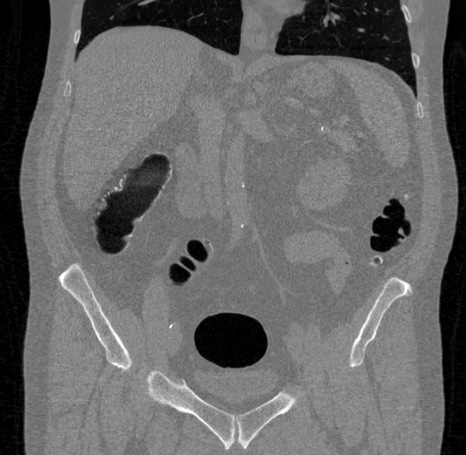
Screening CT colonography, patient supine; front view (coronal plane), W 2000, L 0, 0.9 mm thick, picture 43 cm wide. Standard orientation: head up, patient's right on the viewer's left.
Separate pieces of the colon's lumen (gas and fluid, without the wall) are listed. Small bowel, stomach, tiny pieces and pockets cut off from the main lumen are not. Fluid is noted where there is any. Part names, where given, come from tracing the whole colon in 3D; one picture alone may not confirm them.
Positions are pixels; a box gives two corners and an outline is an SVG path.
Colon lumen: 6 pieces.
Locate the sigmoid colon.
On the patient's right, x1=171 y1=264 x2=189 y2=281, 1.3 cm wide; on the patient's right, x1=182 y1=258 x2=194 y2=269, 0.6 cm wide; on the patient's right, x1=188 y1=241 x2=206 y2=260, 1.4 cm wide; sigmoid colon near the rectum, near the midline, x1=195 y1=313 x2=266 y2=367, 4.8 cm wide.
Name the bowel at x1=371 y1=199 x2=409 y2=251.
Junction of the sigmoid and descending colon, 1.8 cm wide.
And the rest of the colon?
Hepatic flexure running into the ascending colon, on the patient's right, outline M152 153L166 156L170 165L168 179L159 187L156 198L139 220L132 224L123 250L116 254L106 253L95 235L101 231L97 219L106 206L104 198L115 188H121V180L126 174Z, 3.5 cm wide, gas-filled; some tagged residue lies along the wall.